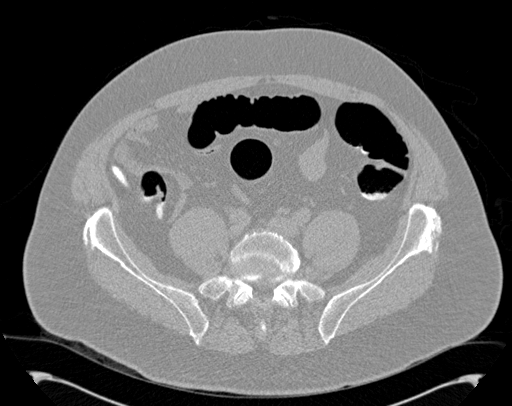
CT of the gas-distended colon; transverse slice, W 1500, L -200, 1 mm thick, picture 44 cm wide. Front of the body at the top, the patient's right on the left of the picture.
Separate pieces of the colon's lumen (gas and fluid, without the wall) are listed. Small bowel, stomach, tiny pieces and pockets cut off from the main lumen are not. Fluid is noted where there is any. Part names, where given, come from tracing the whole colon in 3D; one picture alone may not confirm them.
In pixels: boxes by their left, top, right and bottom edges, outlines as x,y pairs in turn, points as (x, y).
The fluid lies against the posterior wall of the bowel, so the patient is supine (lying on the back).
The slice lies about 4 cm below the iliac crests. Colon lumen: 5 pieces.
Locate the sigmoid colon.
Across the midline, outline (227,95,234,99,239,96,248,98,251,105,260,97,292,99,302,95,313,98,319,117,305,129,292,130,238,123,227,133,215,129,214,138,207,145,193,146,188,132,198,105), 2.8 cm wide; near the midline, (l=231, t=139, r=271, b=178), 3.3 cm wide; on the patient's left, (l=358, t=165, r=402, b=199), 2.5 cm wide, fluid fills about 15%, contrast-tagged, about 360 HU, up to 9 mm deep, fluid at (l=361, t=190, r=387, b=199).
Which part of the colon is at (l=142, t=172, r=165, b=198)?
Cecum, 1.3 cm wide.
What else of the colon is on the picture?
Junction of the sigmoid and descending colon, on the patient's left, outline (344,103,370,105,389,121,406,147,405,169,383,158,370,157,370,152,360,143,353,145,340,135,335,121,337,111), 3.4 cm wide.